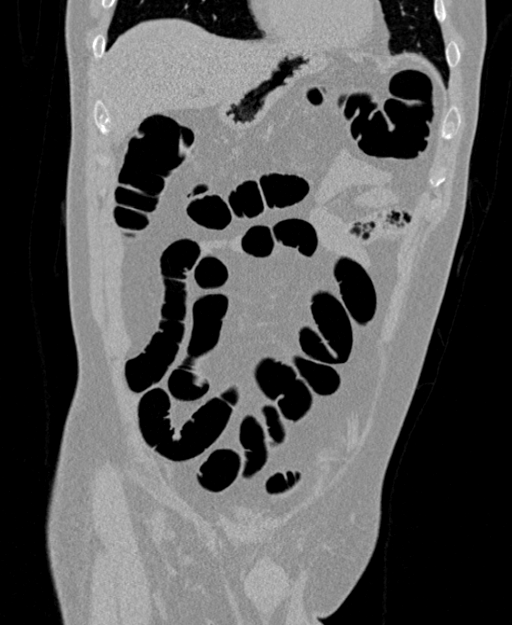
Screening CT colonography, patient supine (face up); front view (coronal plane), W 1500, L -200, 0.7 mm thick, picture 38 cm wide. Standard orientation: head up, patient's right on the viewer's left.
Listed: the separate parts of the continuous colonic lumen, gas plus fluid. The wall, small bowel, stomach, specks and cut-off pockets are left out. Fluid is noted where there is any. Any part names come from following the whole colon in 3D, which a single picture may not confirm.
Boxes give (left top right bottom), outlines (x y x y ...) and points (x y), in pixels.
10 separate pieces of colon lumen.
1. Ascending colon near the right colic (hepatic) flexure, on the patient's right: outline (117 188 129 190 139 195 156 198 154 208 152 210 144 210 131 205 117 202 115 194); 1.1 cm wide.
2. Ascending colon, on the patient's right: (115 207 147 229); 1.3 cm wide.
3. Right colic (hepatic) flexure running into the ascending colon, on the patient's right: outline (153 115 169 117 179 126 189 129 193 138 187 144 183 135 179 134 177 155 182 160 169 169 165 176 160 176 162 188 150 195 137 186 120 182 119 175 131 139 141 139 145 135 139 129 140 125); 3.2 cm wide.
4. Transverse colon near the right colic (hepatic) flexure, on the patient's right: (187 196 230 229); 2.3 cm wide.
5. Transverse colon, near the midline: (229 181 262 217); 2.0 cm wide.
6. Sigmoid colon, near the midline: outline (266 359 290 367 295 375 294 378 301 381 308 391 309 405 298 418 288 418 282 412 278 402 285 397 284 393 279 393 273 399 260 386 256 374 258 367); 2.3 cm wide.
7. Transverse colon, near the midline: (260 173 308 207); 2.2 cm wide.
8. Sigmoid colon, near the midline: outline (288 472 290 472 294 477 293 483 291 485 288 485 281 491 273 491 271 493 267 489 266 485 270 477 279 473 282 475 283 479 287 483); 1.2 cm wide.
9. Transverse colon, on the patient's left: (308 88 321 104); 0.9 cm wide.
10. Transverse colon near the left colic (splenic) flexure, on the patient's left: outline (406 70 426 75 431 86 432 115 430 121 425 121 428 128 428 134 423 137 425 147 411 157 368 154 359 147 362 134 355 138 351 130 360 108 358 106 348 118 347 101 351 96 367 96 375 106 367 119 370 121 379 111 391 133 396 125 384 109 387 100 400 101 407 107 419 107 424 102 391 93 390 82 394 75); 2.4 cm wide.